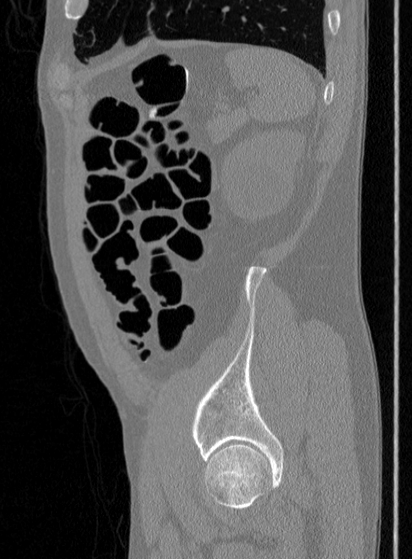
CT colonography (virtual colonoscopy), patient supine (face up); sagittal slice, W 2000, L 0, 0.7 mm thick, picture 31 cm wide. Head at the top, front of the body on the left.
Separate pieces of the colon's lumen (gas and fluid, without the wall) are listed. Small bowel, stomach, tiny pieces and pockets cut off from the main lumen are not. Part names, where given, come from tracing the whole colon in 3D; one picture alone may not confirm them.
Boxes give (left top right bottom), outlines (x y x y ...) and points (x y), in pixels.
The plane lies 10 cm left of the midline. The open lumen of the colon shows in 4 places.
Descending colon near the sigmoid colon at outline (125 221 130 221 132 224 132 228 127 228 125 232 133 239 137 255 127 264 122 255 117 256 114 263 117 270 129 271 134 278 131 287 138 289 139 292 129 297 126 302 121 302 115 294 106 289 107 284 101 277 101 272 96 269 93 256 105 241 120 232): 1.9 cm wide, gas only. Junction of the sigmoid and descending colon at outline (141 295 144 296 148 304 150 315 146 320 149 328 146 331 142 331 141 335 139 335 132 331 125 331 117 324 122 323 120 319 121 312 137 312 139 310 134 302 136 298): 1.6 cm wide, no fluid. Left colic (splenic) flexure at (132 55 188 103): 2.8 cm wide, no fluid. Descending colon near the left colic (splenic) flexure at (157 104 177 115): 0.6 cm wide, gas only.